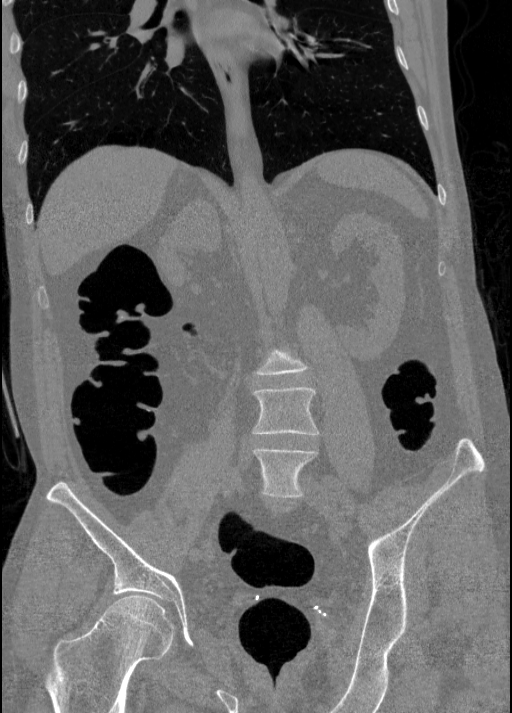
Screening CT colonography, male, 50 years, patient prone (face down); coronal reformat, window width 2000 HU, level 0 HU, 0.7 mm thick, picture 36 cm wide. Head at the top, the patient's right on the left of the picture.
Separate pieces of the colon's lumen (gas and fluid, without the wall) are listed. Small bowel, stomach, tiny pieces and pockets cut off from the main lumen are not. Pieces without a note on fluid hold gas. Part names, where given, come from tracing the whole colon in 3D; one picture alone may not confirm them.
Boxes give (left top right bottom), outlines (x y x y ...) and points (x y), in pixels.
Colon lumen: 4 pieces.
| Part | Side | Place | Width |
| --- | --- | --- | --- |
| stretch from the right colic (hepatic) flexure to the cecum-ascending junction | on the patient's right | outline (123 245 148 257 171 301 156 316 143 302 134 306 136 316 121 308 114 313 118 325 139 321 147 329 144 345 125 346 120 353 150 355 157 366 141 373 156 377 161 390 157 406 135 403 153 413 152 425 135 435 141 442 152 437 155 456 143 485 129 493 105 484 116 472 91 469 74 428 81 420 72 411 78 386 86 380 103 385 92 376 94 369 128 362 100 359 99 338 111 333 87 332 81 325 85 312 79 302 91 300 78 291) | 4.1 cm |
| sigmoid colon near the rectum | near the midline | outline (229 514 249 525 252 534 261 532 306 549 313 560 310 578 299 586 265 583 261 587 241 578 232 565 232 559 240 549 223 550 219 538 220 524) | 3.4 cm |
| rectum | near the midline | outline (272 598 297 609 309 629 305 646 282 663 274 680 268 666 257 661 244 648 239 632 240 620 246 610) | 4.4 cm |
| descending colon | on the patient's left | (382 361 435 449) | 2.3 cm |